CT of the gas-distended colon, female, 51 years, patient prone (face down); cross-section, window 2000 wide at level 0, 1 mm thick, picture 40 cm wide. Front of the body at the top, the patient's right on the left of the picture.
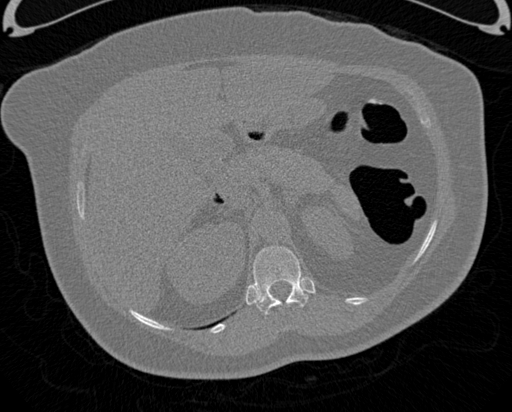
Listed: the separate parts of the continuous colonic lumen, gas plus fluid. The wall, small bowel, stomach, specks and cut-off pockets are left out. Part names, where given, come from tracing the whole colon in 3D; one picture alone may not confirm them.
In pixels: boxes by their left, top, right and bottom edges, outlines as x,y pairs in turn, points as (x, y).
Height: about 14 cm above the iliac crests. The open lumen of the colon shows in 3 places.
| Part | Side | Place | Width | Content |
| --- | --- | --- | --- | --- |
| transverse colon | on the patient's left | (l=332, t=112, r=346, b=130) | 0.9 cm | filled with gas |
| descending colon near the left colic (splenic) flexure | on the patient's left | outline (360,166,403,172,406,177,399,177,398,181,413,188,413,193,402,200,404,204,410,208,416,197,423,199,424,212,413,220,411,232,402,242,385,240,371,226,350,181,351,172) | 3.5 cm | gas-filled, no fluid |
| left colic (splenic) flexure | on the patient's left | (l=362, t=100, r=406, b=142) | 2.5 cm | a trace of fluid |